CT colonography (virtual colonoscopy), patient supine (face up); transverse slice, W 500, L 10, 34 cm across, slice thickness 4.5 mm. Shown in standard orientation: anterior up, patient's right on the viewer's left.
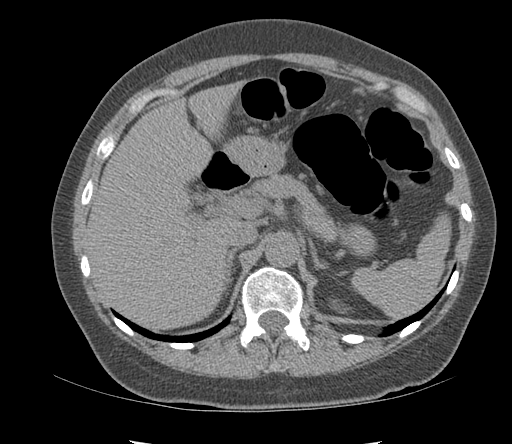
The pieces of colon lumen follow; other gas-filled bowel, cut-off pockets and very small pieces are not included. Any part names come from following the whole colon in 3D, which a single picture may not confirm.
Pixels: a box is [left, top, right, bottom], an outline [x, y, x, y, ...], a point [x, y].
Height: about 14 cm above the iliac crests. The open lumen of the colon shows in 4 places.
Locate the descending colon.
On the patient's left, outline [337, 115, 355, 125, 359, 132, 356, 137, 365, 143, 369, 160, 378, 165, 384, 176, 381, 198, 366, 212, 355, 211, 354, 201, 340, 201, 296, 148, 297, 133, 304, 125], 3.7 cm wide, no fluid.
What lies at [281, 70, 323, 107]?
Transverse colon, 2.0 cm wide, no fluid.
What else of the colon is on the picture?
Transverse colon, near the midline, [242, 80, 282, 118], 2.2 cm wide, gas-filled, no fluid.
Splenic flexure running into the transverse colon, on the patient's left, outline [383, 109, 403, 117, 409, 128, 420, 137, 422, 143, 418, 154, 428, 152, 430, 157, 428, 166, 417, 169, 397, 168, 389, 163, 388, 155, 379, 157, 373, 153, 372, 144, 367, 136, 367, 127, 372, 116], 2.8 cm wide, gas-filled, no fluid.
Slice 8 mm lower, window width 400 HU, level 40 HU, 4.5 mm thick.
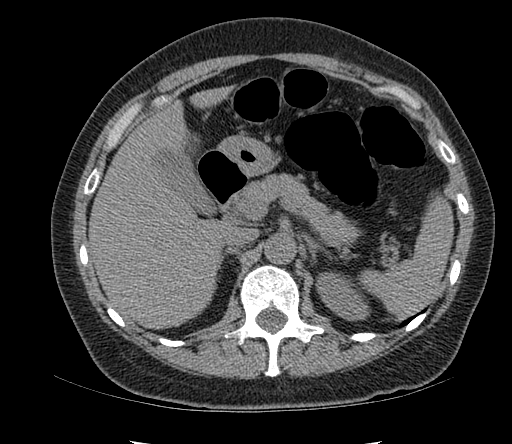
Colon lumen: 4 pieces.
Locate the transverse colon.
Near the midline, [235, 79, 277, 119], 2.2 cm wide, filled with gas; near the midline, [285, 71, 325, 105], 2.1 cm wide, gas only; on the patient's left, [363, 108, 423, 165], 3.0 cm wide, gas-filled, no fluid.
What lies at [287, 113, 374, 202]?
Descending colon near the splenic flexure, 3.0 cm wide, gas only.
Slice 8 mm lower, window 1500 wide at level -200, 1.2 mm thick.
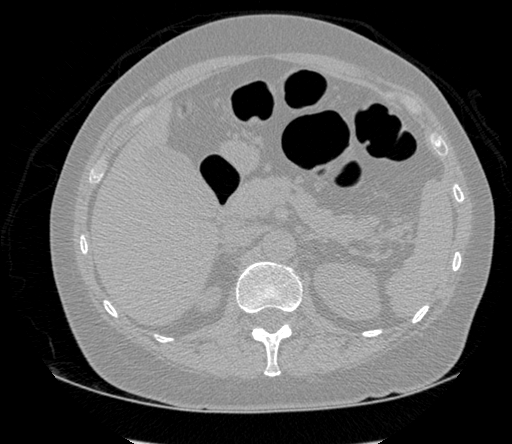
5 separate pieces of colon lumen.
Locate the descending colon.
On the patient's left, [282, 111, 348, 168], 3.3 cm wide, gas-filled, no fluid; on the patient's left, outline [352, 162, 354, 162, 359, 169, 359, 174, 357, 178, 354, 182, 348, 185, 339, 184, 336, 179, 347, 165], 1.0 cm wide, filled with gas.
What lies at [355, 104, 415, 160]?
Transverse colon near the splenic flexure, 2.1 cm wide, filled with gas.
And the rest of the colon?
Transverse colon, near the midline, [232, 81, 272, 120], 2.1 cm wide, no fluid.
Transverse colon, near the midline, [285, 70, 325, 107], 2.3 cm wide, gas only.